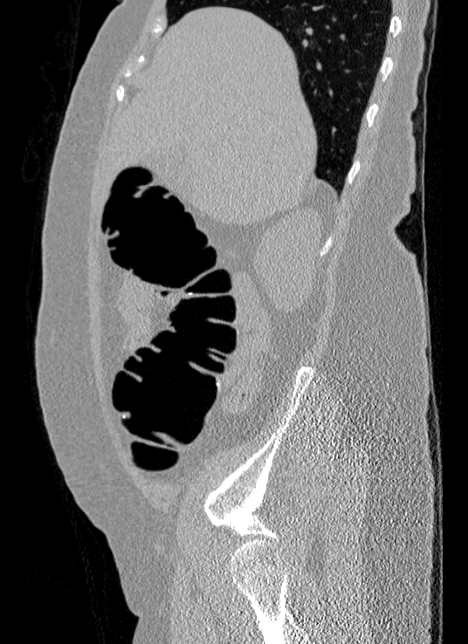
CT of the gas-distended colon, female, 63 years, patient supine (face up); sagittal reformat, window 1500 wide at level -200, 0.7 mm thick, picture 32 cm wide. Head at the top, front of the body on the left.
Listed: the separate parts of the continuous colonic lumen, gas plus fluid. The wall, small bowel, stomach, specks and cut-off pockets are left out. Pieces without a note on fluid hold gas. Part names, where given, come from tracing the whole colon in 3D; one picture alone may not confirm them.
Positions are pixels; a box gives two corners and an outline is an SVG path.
The plane lies 9 cm right of the midline. Colon lumen: 4 pieces.
| Part | Place | Width | Content |
| --- | --- | --- | --- |
| colonic loop | outline M131 167L144 169L151 176L149 182L137 185L131 196L137 199L150 187H162L167 191L161 197L173 196L179 201L183 211L191 215L194 227L205 235L203 247H211L215 252L214 264L182 286L144 280L132 267L121 266L112 258L111 251L116 247L109 246L108 241L120 232L115 228L109 233V226L103 231V214L114 181Z | 5.2 cm | gas |
| colonic loop | outline M222 296H230L237 304L236 319L208 316L205 320L237 329L238 339L227 353L206 348V354L222 364V371L187 361L201 375L213 377L216 389L197 435L184 443L167 432L152 430L160 443L131 432L123 422L132 416L131 412L119 410L113 403L116 376L122 371L139 383L143 381L142 376L124 365L130 357L139 363L143 360L138 349L147 348L156 354L162 350L151 342L162 331L177 332L170 315L181 300Z | 4.8 cm | under 5% fluid, up to 3 mm deep, fluid at x1=234 y1=304 x2=238 y2=319 |
| colonic loop | x1=132 y1=443 x2=177 y2=470 | 1.6 cm | gas |
| colonic loop | outline M218 269H223L228 274L230 287L227 291H186L187 288L193 286L206 275Z | 1.5 cm | gas |